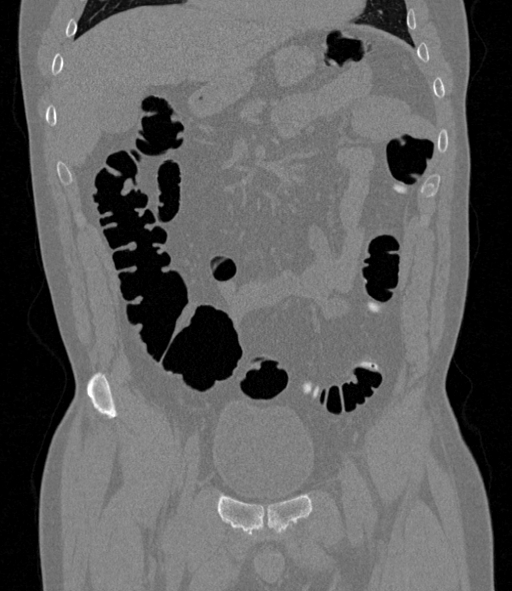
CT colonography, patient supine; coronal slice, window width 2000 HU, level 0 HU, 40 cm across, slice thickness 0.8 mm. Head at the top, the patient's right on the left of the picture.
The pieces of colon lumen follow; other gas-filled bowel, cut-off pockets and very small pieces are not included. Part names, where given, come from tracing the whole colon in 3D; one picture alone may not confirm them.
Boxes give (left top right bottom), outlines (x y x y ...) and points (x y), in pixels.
Colon lumen: 9 pieces.
1. Stretch from the ascending colon to the cecum, on the patient's right: outline (122 151 136 171 134 182 127 177 119 194 133 189 146 196 145 205 133 210 138 217 146 210 152 214 145 229 164 230 164 242 151 246 169 257 160 270 178 273 186 290 187 302 158 361 142 339 143 324 128 318 127 306 144 297 126 299 121 291 120 273 137 266 116 268 113 258 117 251 134 251 137 243 110 246 104 229 118 223 101 224 113 212 101 213 94 198 101 170 122 175 106 162); 3.3 cm wide; no fluid.
2. Hepatic flexure, on the patient's right: outline (150 96 163 99 167 104 166 106 171 110 170 122 173 124 177 122 182 126 182 129 175 135 176 140 181 139 176 148 170 146 158 154 146 154 138 148 136 143 137 139 148 141 141 133 144 130 142 119 158 113 154 110 147 111 142 108 143 100); 2.3 cm wide; filled with gas.
3. Cecum, on the patient's right: outline (201 305 227 315 241 350 231 374 215 379 202 390 188 384 182 373 167 370 163 365 175 337 191 324); 4.8 cm wide; gas only.
4. Upper rectum or lowest sigmoid colon, near the midline: (241 361 287 398); 2.3 cm wide; gas-filled, no fluid.
5. Left colic (splenic) flexure, on the patient's left: outline (335 32 339 34 336 37 338 39 359 41 359 49 362 52 359 59 355 60 350 56 343 60 341 64 339 64 334 58 327 55 329 50 329 45 327 43 328 35); 1.7 cm wide; gas only.
6. Sigmoid colon, on the patient's left: (327 386 340 413); 1.0 cm wide; gas-filled, no fluid.
7. Junction of the sigmoid and descending colon, on the patient's left: outline (362 362 375 363 377 369 367 370 379 374 381 379 376 387 372 385 370 386 372 392 370 395 365 395 363 397 362 403 357 402 353 409 347 411 345 409 343 385 345 383 348 385 351 382 353 384 358 383 355 370); 1.5 cm wide; fluid fills about 10%, tagged bright, near 390 HU, fluid at (358 362 377 369).
8. Descending colon, on the patient's left: (363 236 398 300); 2.4 cm wide; gas-filled, no fluid.
9. Descending colon, on the patient's left: (387 135 432 183); 2.3 cm wide; no fluid.